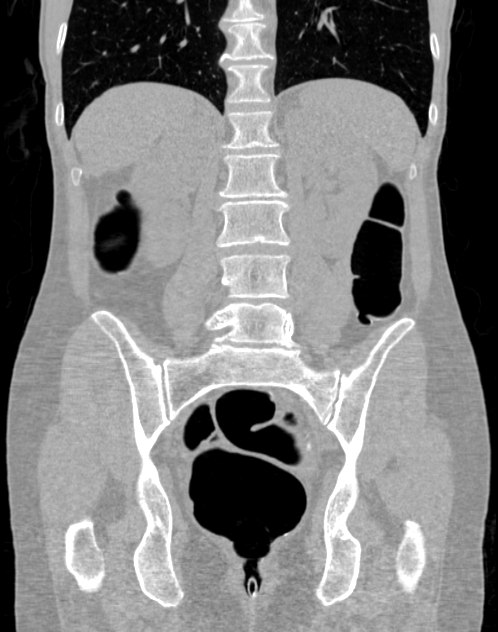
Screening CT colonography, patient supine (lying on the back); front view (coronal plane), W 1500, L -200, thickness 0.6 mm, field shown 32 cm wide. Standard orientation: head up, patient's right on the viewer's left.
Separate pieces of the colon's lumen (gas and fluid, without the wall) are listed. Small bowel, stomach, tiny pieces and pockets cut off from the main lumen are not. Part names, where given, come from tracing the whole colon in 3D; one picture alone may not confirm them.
Positions are pixels; a box gives two corners and an outline is an SVG path.
5 separate pieces of colon lumen.
Right colic (hepatic) flexure running into the ascending colon, on the patient's right, at x1=95 y1=193 x2=137 y2=271: 2.7 cm wide, a trace of fluid. Rectum, across the midline, at outline M213 449L274 465L299 481L304 491L305 506L299 520L292 529L269 541L268 551L257 558L256 567L252 568L258 574L259 585L251 574L246 588L244 567L249 558L237 552L230 538L201 525L194 514L190 496L193 463L199 455Z: 5.5 cm wide, gas-filled, no fluid. Sigmoid colon, near the midline, at outline M235 390L258 391L268 396L274 405L272 416L255 422L249 430L256 432L273 425L280 428L292 439L297 455L295 462L287 463L263 452L246 450L229 440L217 420L216 404L220 397Z: 2.6 cm wide, no fluid. Descending colon, on the patient's left, at x1=351 y1=221 x2=401 y2=322: 3.1 cm wide, no fluid. Descending colon, on the patient's left, at x1=370 y1=184 x2=403 y2=225: 1.9 cm wide, gas-filled, no fluid.